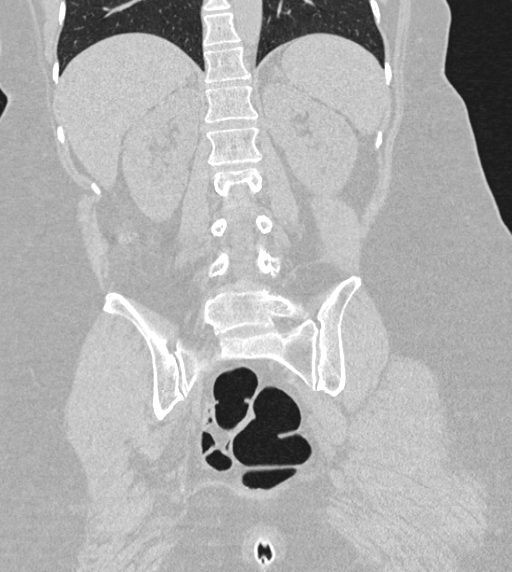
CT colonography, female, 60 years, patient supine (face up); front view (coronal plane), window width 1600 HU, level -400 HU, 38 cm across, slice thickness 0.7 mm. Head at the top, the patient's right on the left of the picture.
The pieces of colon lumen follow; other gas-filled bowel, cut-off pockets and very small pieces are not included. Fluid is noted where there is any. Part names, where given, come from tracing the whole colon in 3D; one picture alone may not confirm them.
Positions are pixels; a box gives two corners and an outline is an SVG path.
Colon lumen: 4 pieces.
Sigmoid colon near the rectum, near the midline, at x1=214 y1=367 x2=257 y2=428: 2.4 cm wide. Upper rectum or lowest sigmoid colon, near the midline, at x1=233 y1=388 x2=310 y2=464: 3.0 cm wide. Rectum, near the midline, at x1=243 y1=469 x2=294 y2=487: 1.3 cm wide. Colonic loop, on the patient's left, at x1=258 y1=545 x2=270 y2=558: 0.6 cm wide, gas, with bright residue at its wall.